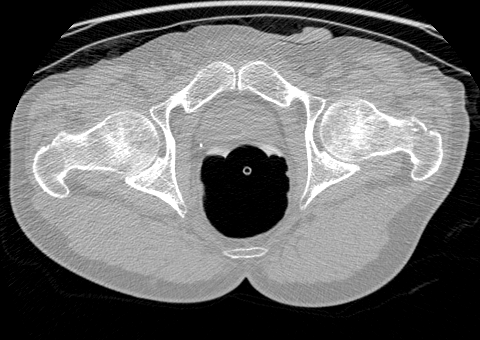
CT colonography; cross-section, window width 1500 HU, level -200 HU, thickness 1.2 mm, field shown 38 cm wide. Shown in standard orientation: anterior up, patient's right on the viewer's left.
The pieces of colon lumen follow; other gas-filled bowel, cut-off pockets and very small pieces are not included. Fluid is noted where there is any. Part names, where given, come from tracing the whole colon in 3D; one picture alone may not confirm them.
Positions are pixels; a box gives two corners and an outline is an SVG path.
The fluid lies against the front wall of the bowel, so the patient is prone (lying on the front).
The slice lies about 16 cm below the top of the iliac crests. Colon lumen: one piece.
| Part | Side | Place | Width | Content |
| --- | --- | --- | --- | --- |
| rectum | across the midline | x1=201 y1=146 x2=288 y2=237 | 6.2 cm | under 5% fluid, tagged bright, near 200 HU, up to 6 mm deep, fluid at x1=203 y1=149 x2=225 y2=156 |